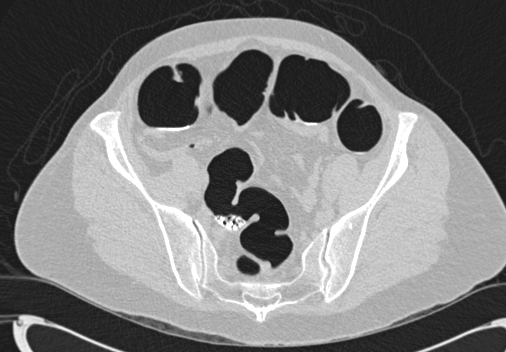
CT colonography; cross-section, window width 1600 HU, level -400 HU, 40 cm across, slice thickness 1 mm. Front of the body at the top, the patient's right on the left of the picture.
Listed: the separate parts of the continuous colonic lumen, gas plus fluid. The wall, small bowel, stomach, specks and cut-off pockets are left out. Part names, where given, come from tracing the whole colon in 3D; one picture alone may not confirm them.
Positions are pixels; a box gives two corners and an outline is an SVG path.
Position: supine (lying on the back), as the fluid layers on the back side.
Level: about 8 cm below the top of the iliac crests. Colon lumen: 6 pieces.
1. Transverse colon, on the patient's right: x1=138 y1=64 x2=200 y2=131; 4.0 cm wide; about 5% fluid, tagged (410 HU), up to 5 mm deep, fluid at x1=148 y1=125 x2=179 y2=131.
2. Sigmoid colon, near the midline: outline M232 148L247 154L252 171L245 180L234 182L236 187L230 204L235 206L239 202L243 190L259 188L275 197L286 213L287 226L273 233L277 237L287 236L291 249L275 266L241 243V233L260 219L257 212L247 219L230 212L215 214L205 200L210 182L209 164Z; 2.5 cm wide; gas, with bright residue at its wall.
3. Cecum, near the midline: x1=214 y1=50 x2=272 y2=124; 3.7 cm wide; gas only.
4. Sigmoid colon, near the midline: x1=237 y1=257 x2=258 y2=273; 1.1 cm wide; gas-filled, no fluid.
5. Transverse colon, on the patient's left: x1=270 y1=55 x2=349 y2=121; 4.4 cm wide; gas, with bright residue at its wall.
6. Sigmoid colon near the descending colon, on the patient's left: x1=338 y1=100 x2=381 y2=150; 3.2 cm wide; filled with gas.
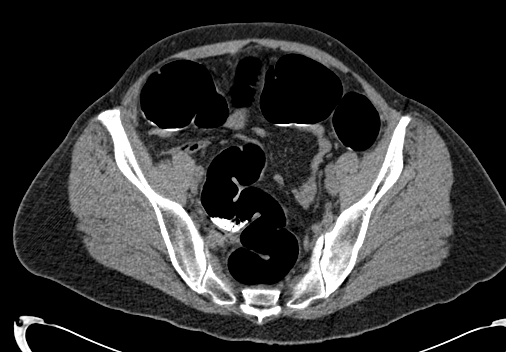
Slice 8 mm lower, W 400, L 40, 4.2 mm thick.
Colon lumen: 5 pieces.
1. Transverse colon, on the patient's right: x1=142 y1=61 x2=226 y2=131; 3.9 cm wide; a little fluid, tagged (230 HU), up to 4 mm deep, fluid at x1=164 y1=127 x2=179 y2=131.
2. Sigmoid colon, near the midline: outline M248 146L260 150L262 165L257 177L248 183L240 182L232 173L229 175L236 187L230 200L236 203L243 191L251 189L267 195L283 217V224H277L274 230L288 232L296 242L293 262L271 281L241 280L229 265L230 257L239 250L263 263L271 259L269 252L246 245L241 238L262 216L261 211L255 210L248 218L235 212L229 217L230 228H226L210 219L202 202L208 172L216 158L231 148L244 154Z; 2.3 cm wide; under 5% fluid, tagged (630 HU), up to 11 mm deep, fluid at x1=210 y1=215 x2=230 y2=228.
3. Cecum, near the midline: x1=240 y1=62 x2=253 y2=79; 0.9 cm wide; no fluid.
4. Transverse colon, on the patient's left: x1=261 y1=55 x2=341 y2=126; 4.7 cm wide; filled with gas.
5. Sigmoid colon, on the patient's left: x1=334 y1=94 x2=378 y2=148; 3.4 cm wide; filled with gas.
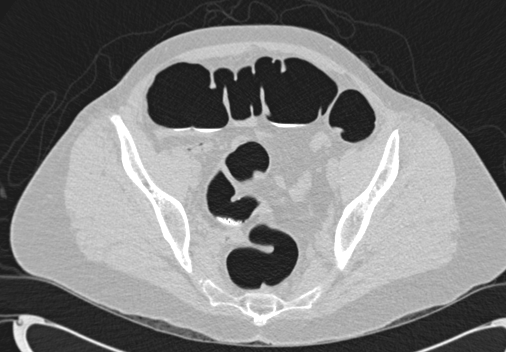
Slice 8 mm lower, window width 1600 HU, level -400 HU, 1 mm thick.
Colon lumen: 5 pieces.
1. Transverse colon, across the midline: x1=147 y1=57 x2=336 y2=132; 4.8 cm wide; under 5% fluid, contrast-tagged, about 380 HU, up to 5 mm deep, fluid at x1=178 y1=126 x2=217 y2=132.
2. Sigmoid colon, near the midline: outline M220 172L233 188L234 192L229 198L231 203L242 198H252L257 204L239 224L223 223L209 209L207 198L209 185Z; 1.9 cm wide; about 10% fluid, tagged (360 HU), up to 9 mm deep, fluid at x1=216 y1=215 x2=241 y2=225.
3. Sigmoid colon, near the midline: x1=226 y1=142 x2=268 y2=179; 2.2 cm wide; gas only.
4. Sigmoid colon, near the midline: outline M262 225L292 239L297 249L296 260L290 272L277 283L268 284L262 281L258 287H242L231 278L227 258L236 249L247 248L265 254L272 253V243H258L250 239L251 231Z; 3.0 cm wide; no fluid.
5. Sigmoid colon, on the patient's left: x1=329 y1=90 x2=374 y2=141; 2.9 cm wide; no fluid.